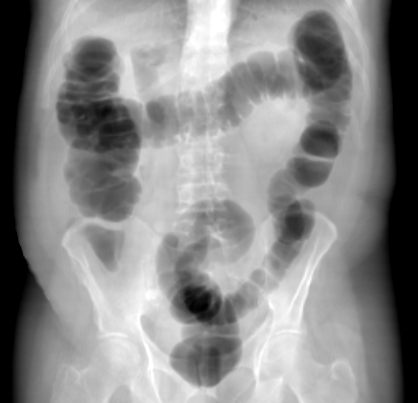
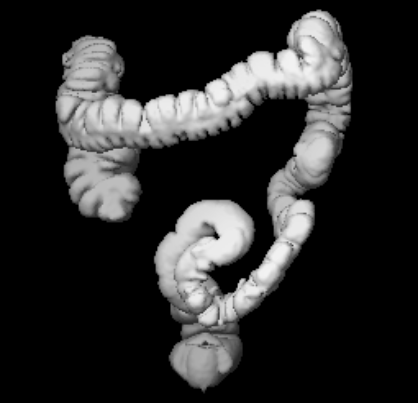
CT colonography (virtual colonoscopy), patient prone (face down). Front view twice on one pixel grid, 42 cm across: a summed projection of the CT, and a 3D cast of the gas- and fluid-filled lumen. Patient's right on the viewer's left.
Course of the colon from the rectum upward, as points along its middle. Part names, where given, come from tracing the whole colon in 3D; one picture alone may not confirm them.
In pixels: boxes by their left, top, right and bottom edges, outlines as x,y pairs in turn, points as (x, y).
Rectum: (204, 383) -> (197, 363) -> (215, 338) -> (214, 321).
Upper rectum or lowest sigmoid colon: (214, 321) -> (194, 304) -> (193, 292).
Sigmoid colon: (193, 292) -> (175, 263) -> (194, 231) -> (222, 215) -> (234, 244) -> (199, 260) -> (194, 294) -> (221, 313) -> (248, 300) -> (273, 273) -> (284, 255).
Sigmoid-descending junction: (284, 255) -> (301, 224) -> (292, 226) -> (285, 212).
Descending colon: (285, 212) -> (295, 180) -> (313, 174) -> (320, 143) -> (323, 137) -> (330, 100) -> (327, 70) -> (322, 55).
Left colic (splenic) flexure: (322, 55) -> (319, 35) -> (317, 65) -> (312, 74).
Transverse colon: (312, 74) -> (275, 78) -> (239, 89) -> (211, 115) -> (171, 120) -> (135, 125) -> (101, 130) -> (74, 119) -> (88, 87) -> (90, 78).
Hepatic flexure: (90, 78) -> (91, 57) -> (93, 74).
Ascending colon: (93, 74) -> (101, 113) -> (116, 138).
Cecum-ascending junction: (116, 138) -> (102, 163).
Cecum: (102, 163) -> (110, 194).
Length along the centre, lowest rectum to cecum: 157 cm. It holds 1,990 mL of gas and 30 mL of fluid. Widest in the rectum, 4.6 cm. Above the top of the iliac crests, the splenic flexure rises 17 cm and the hepatic flexure 15 cm.